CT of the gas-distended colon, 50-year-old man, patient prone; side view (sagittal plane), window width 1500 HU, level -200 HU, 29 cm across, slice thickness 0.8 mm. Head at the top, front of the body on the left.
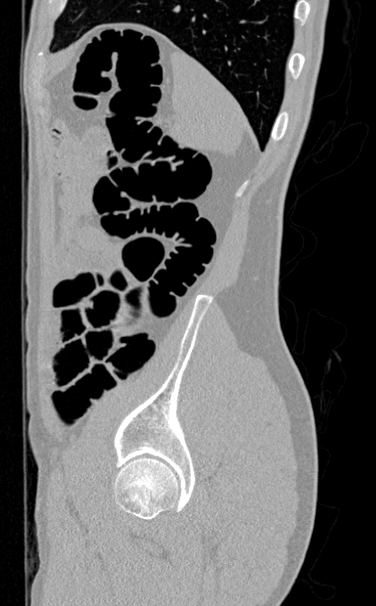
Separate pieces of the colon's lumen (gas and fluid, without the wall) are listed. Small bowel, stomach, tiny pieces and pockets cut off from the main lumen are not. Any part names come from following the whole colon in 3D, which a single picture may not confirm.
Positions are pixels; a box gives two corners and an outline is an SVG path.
The plane lies 10 cm left of the midline. 4 separate pieces of colon lumen.
Sigmoid colon at outline M96 364L104 366L115 384L108 389L103 388L97 398L90 397L88 399L90 404L85 408L82 415L68 423L61 418L57 411L52 397L53 393L56 391L65 392L74 386L84 376L91 374Z: 2.2 cm wide, filled with gas. Descending colon running into the splenic flexure at outline M107 30L121 37L125 30L138 32L157 46L158 58L149 65L159 64L161 81L149 86L158 87L160 96L150 104L153 115H136L135 123H151L147 133L159 128L158 145L168 136L178 148L195 150L191 157L204 156L211 170L195 198L157 201L153 193L151 201H143L120 190L129 206L112 211L128 219L136 209L141 216L152 206L159 212L162 206L190 203L198 215L194 220L211 225V257L201 263V273L192 274L191 285L181 283L182 295L168 292L175 305L166 315L152 309L150 280L158 285L154 276L167 268L170 253L192 245L182 242L183 236L177 239V230L167 236L154 226L125 238L111 234L101 223L110 212H98L93 196L102 177L118 186L110 174L116 169L131 168L138 175L142 164L167 162L174 172L184 160L173 161L174 154L146 158L153 152L148 149L130 162L122 156L125 147L116 149L106 122L116 115L109 105L122 89L116 50L110 69L99 73L110 81L109 89L74 90L81 55Z: 2.7 cm wide, no fluid. Transverse colon near the splenic flexure at x1=74 y1=96 x2=96 y2=109: 0.9 cm wide, gas-filled, no fluid. Sigmoid-descending junction at outline M138 334H146V339L153 342V352L139 368L128 372L125 378H121L116 372H122L110 360H106L120 348L127 345L126 342H121V338Z: 2.0 cm wide, filled with gas.